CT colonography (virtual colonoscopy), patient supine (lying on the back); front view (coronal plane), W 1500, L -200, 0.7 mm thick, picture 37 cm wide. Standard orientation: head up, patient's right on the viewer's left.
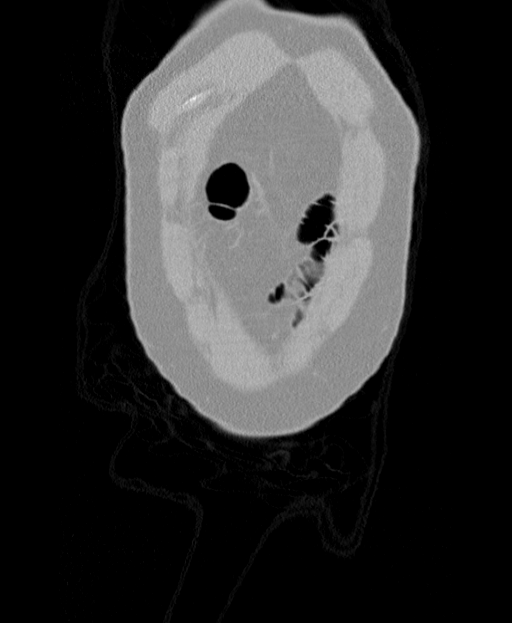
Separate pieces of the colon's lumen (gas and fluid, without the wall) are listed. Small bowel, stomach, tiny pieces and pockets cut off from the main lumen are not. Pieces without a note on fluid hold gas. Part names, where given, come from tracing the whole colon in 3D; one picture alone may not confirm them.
Boxes give (left top right bottom), outlines (x y x y ...) and points (x y), in pixels.
The open lumen of the colon shows in 2 places.
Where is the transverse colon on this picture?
Near the midline, (206 163 248 207), 2.6 cm wide; near the midline, (209 205 234 219), 0.8 cm wide.